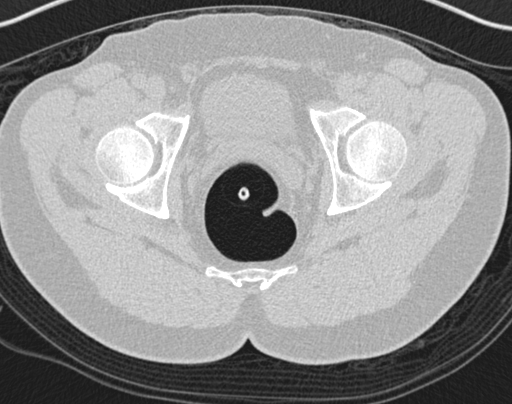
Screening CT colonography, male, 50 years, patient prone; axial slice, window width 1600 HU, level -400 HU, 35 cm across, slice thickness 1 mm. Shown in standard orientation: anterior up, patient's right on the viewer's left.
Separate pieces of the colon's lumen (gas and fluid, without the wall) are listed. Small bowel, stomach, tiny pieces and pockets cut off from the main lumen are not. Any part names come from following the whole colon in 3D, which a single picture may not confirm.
Pixels: a box is [left, top, right, bottom], an outline [x, y, x, y, ...], a point [x, y].
The slice lies about 12 cm below the top of the iliac crests. One piece of colon lumen.
Rectum, near the midline, at [205, 164, 295, 260]: 4.0 cm wide, gas-filled, no fluid.